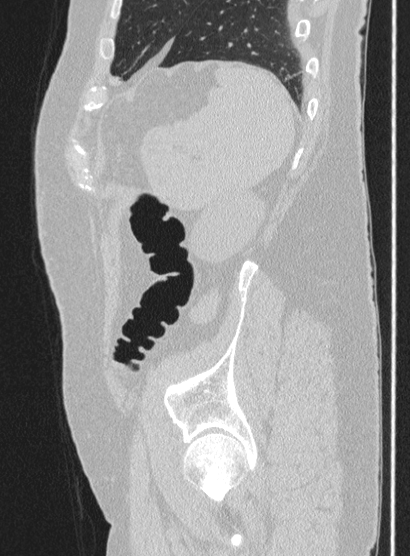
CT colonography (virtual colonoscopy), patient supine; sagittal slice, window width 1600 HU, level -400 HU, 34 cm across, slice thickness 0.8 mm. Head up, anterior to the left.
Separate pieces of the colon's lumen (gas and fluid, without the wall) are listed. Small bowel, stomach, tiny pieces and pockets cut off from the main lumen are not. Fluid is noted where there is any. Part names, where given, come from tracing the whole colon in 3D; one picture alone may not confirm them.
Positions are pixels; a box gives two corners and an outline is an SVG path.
The plane lies 10 cm left of the midline. Colon lumen: one piece.
Descending colon near the sigmoid colon at outline M144 195L167 207L163 221L175 218L182 225L184 235L178 246L186 252L192 284L184 304L174 307L177 318L168 324L161 320L163 334L148 335L152 345L148 349L137 346L143 357L131 358L126 363L115 359L114 354L118 339L131 341L123 333V326L134 319L133 310L142 306L145 292L180 274L176 270L158 273L151 269L150 258L156 254L145 252L133 232L131 207Z: 2.8 cm wide.